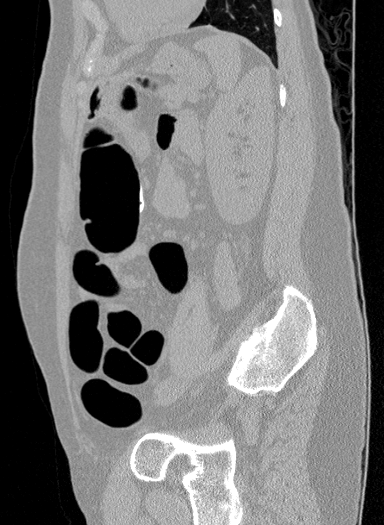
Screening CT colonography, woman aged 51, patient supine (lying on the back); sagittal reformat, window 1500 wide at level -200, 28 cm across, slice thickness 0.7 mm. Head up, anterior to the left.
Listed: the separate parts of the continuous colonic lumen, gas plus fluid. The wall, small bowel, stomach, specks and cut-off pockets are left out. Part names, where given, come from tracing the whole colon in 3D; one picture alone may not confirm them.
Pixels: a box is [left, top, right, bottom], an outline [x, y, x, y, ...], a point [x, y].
The plane lies 6 cm left of the midline. 3 separate pieces of colon lumen.
Transverse colon at [80, 129, 143, 252]: 4.4 cm wide, a little fluid, tagged (820 HU), up to 4 mm deep, fluid at [139, 198, 143, 208]. Sigmoid colon at [81, 379, 140, 427]: 2.6 cm wide, gas-filled, no fluid. Splenic flexure at [122, 87, 135, 108]: 0.8 cm wide, gas-filled, no fluid.